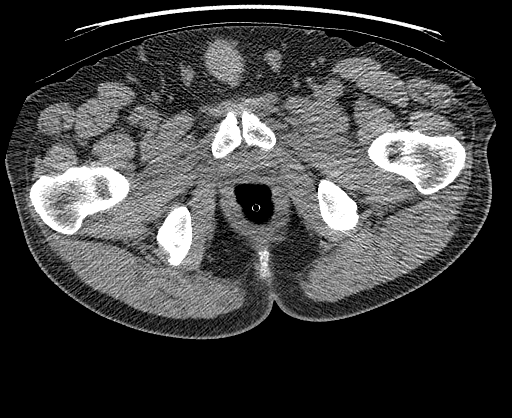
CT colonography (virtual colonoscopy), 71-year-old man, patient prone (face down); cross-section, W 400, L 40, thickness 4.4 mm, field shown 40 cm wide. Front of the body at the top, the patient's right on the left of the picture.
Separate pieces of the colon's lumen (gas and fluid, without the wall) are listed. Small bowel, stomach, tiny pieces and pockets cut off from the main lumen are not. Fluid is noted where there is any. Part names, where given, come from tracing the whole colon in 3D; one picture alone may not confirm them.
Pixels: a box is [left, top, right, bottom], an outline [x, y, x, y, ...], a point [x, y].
Level: about 19 cm below the iliac crests. One piece of colon lumen.
1. Rectum, near the midline: outline [240, 187, 261, 187, 268, 190, 268, 198, 265, 201, 267, 205, 259, 216, 250, 214, 239, 200, 240, 198, 237, 194, 237, 188]; 1.8 cm wide.